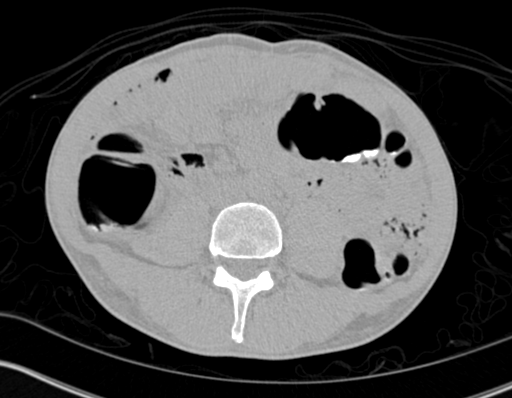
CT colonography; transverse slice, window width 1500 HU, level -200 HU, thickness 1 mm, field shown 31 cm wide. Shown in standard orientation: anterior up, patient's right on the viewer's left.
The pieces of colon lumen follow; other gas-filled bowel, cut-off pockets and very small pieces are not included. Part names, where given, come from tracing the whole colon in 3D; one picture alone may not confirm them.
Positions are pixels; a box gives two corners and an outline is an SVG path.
Position: supine, as the fluid layers on the posterior side.
Height: about 1 cm above the iliac crests. The open lumen of the colon shows in 7 places.
1. Ascending colon, on the patient's right: x1=79 y1=156 x2=154 y2=231; 3.3 cm wide; a little fluid, up to 6 mm deep, fluid at x1=86 y1=223 x2=105 y2=231.
2. Ascending colon near the cecum, on the patient's right: x1=99 y1=135 x2=139 y2=151; 0.9 cm wide; filled with gas.
3. Sigmoid colon, on the patient's left: x1=278 y1=94 x2=380 y2=161; 3.6 cm wide; 5% of it is fluid, tagged (980 HU), up to 9 mm deep, fluid at x1=343 y1=148 x2=377 y2=161.
4. Descending colon, on the patient's left: x1=343 y1=239 x2=379 y2=287; 1.8 cm wide; filled with gas.
5. Transverse colon, on the patient's left: x1=386 y1=132 x2=404 y2=151; 1.0 cm wide; filled with gas.
6. Descending colon, on the patient's left: x1=394 y1=256 x2=407 y2=274; 0.8 cm wide; no fluid.
7. Transverse colon, on the patient's left: x1=396 y1=152 x2=410 y2=166; 0.8 cm wide; filled with gas.